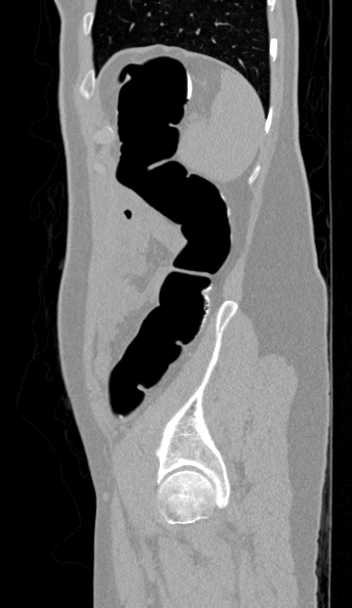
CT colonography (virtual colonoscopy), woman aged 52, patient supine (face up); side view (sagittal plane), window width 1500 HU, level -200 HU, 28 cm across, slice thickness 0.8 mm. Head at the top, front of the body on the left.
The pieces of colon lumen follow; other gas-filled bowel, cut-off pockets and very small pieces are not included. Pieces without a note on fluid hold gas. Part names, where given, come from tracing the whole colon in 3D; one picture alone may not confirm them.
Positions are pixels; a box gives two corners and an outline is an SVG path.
The plane lies 9 cm left of the midline. 2 separate pieces of colon lumen.
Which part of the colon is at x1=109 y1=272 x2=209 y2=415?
Descending colon near the sigmoid colon, 3.5 cm wide, gas-filled; some tagged residue lies along the wall.
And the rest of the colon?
Descending colon running into the splenic flexure, outline M158 57L181 63L189 76L191 92L182 105L179 121L167 124L178 133L174 153L146 169L177 162L185 169L186 178L196 175L218 190L225 205L229 249L212 273L175 266V259L188 243L182 224L164 215L117 178L123 143L118 131L119 94L132 78L127 72L120 81V74L128 64L142 66Z, 4.6 cm wide, under 5% fluid, tagged (670 HU), up to 5 mm deep, fluid at x1=186 y1=75 x2=191 y2=98.